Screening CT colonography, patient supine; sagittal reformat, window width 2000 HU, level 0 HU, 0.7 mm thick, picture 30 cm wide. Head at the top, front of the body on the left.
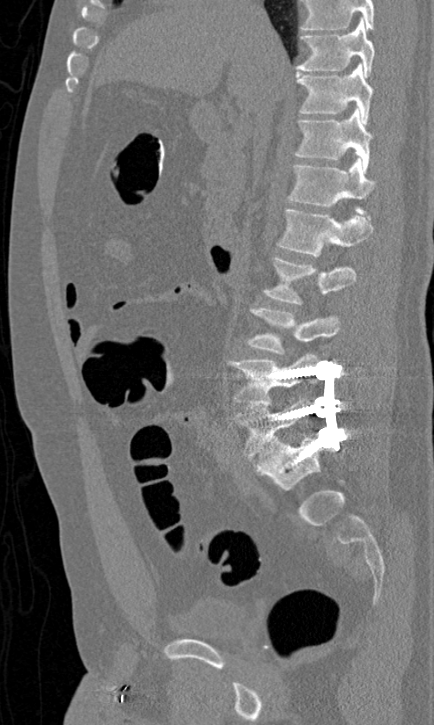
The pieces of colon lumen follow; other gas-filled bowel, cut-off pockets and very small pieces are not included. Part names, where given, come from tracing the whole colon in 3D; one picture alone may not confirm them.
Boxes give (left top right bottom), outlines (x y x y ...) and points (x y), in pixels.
The plane lies 2 cm right of the midline. The open lumen of the colon shows in 8 places.
1. Cecum: (82 338 172 406); 3.0 cm wide; a little fluid, tagged bright, near 310 HU, up to 6 mm deep, fluid at (164 361 172 385).
2. Transverse colon: (115 133 163 203); 2.9 cm wide; about 5% fluid, tagged bright, near 790 HU, up to 5 mm deep, fluid at (157 140 163 172).
3. Sigmoid colon: (131 426 170 460); 2.0 cm wide; no fluid.
4. Sigmoid colon: (135 465 167 482); 1.1 cm wide; filled with gas.
5. Sigmoid colon: (142 481 179 529); 2.0 cm wide; gas-filled, no fluid.
6. Sigmoid colon: (165 527 182 549); 1.0 cm wide; gas only.
7. Sigmoid colon: outline (226 531 242 532 248 536 257 552 259 563 252 576 233 585 226 584 222 579 223 573 232 572 232 566 229 563 223 564 230 556 229 550 224 549 216 563 212 562 209 557 211 542 221 532); 1.9 cm wide; gas-filled, no fluid.
8. Rectum: (268 590 338 654); 3.7 cm wide; filled with gas.